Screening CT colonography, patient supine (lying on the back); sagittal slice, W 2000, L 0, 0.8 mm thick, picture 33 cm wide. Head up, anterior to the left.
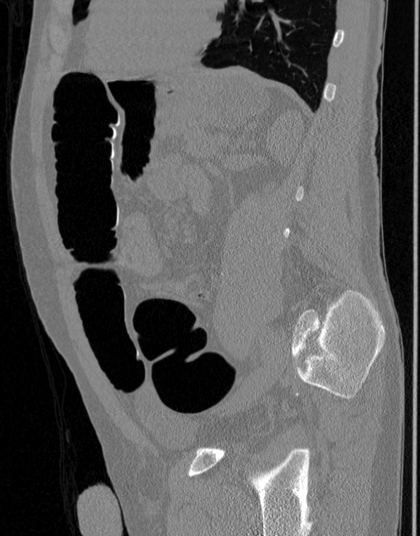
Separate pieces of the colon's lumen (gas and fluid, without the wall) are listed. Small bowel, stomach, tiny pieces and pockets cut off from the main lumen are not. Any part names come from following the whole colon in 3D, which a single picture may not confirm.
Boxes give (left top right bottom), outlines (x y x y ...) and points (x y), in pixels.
The plane lies 5 cm left of the midline. Colon lumen: 3 pieces.
| Part | Place | Width | Content |
| --- | --- | --- | --- |
| transverse colon | (52 73 120 262) | 4.5 cm | a little fluid, contrast-tagged, about 850 HU, up to 5 mm deep, fluid at (111 129 116 138) |
| sigmoid colon | outline (88 269 111 271 118 279 125 330 134 346 135 359 142 362 144 370 141 383 129 392 111 382 86 335 75 283) | 3.5 cm | filled with gas |
| sigmoid colon | outline (149 299 183 304 195 319 190 330 200 328 205 332 204 345 189 354 185 363 213 353 233 369 232 383 216 403 200 411 183 412 169 407 160 398 152 367 172 355 176 348 171 347 151 360 142 352 133 319 138 305) | 3.9 cm | gas only |